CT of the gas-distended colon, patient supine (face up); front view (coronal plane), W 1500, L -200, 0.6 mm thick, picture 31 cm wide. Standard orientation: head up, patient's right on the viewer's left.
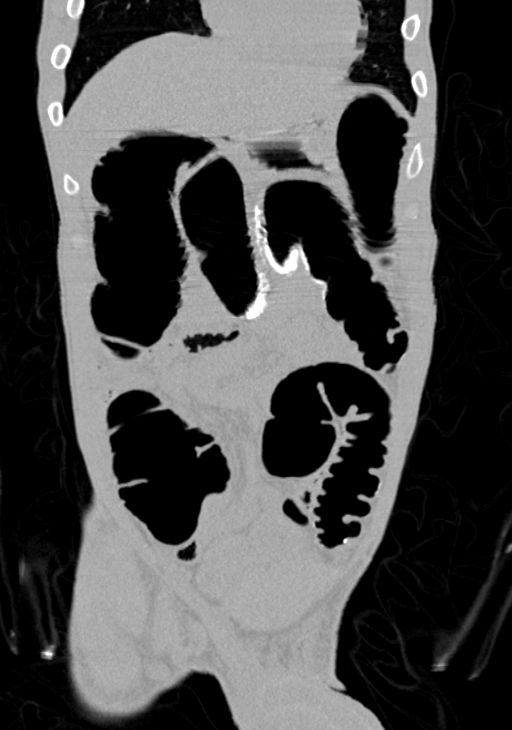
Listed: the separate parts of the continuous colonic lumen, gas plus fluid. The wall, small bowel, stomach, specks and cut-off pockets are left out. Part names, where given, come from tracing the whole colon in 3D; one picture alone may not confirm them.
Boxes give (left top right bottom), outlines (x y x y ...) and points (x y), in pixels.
Colon lumen: 7 pieces.
Right colic (hepatic) flexure running into the ascending colon, on the patient's right, at outline (179 136 213 145 193 163 189 159 181 161 175 169 172 191 167 190 180 240 178 247 184 249 180 258 185 262 176 278 179 298 175 313 156 341 146 346 104 333 95 324 92 297 98 284 108 284 96 260 95 216 108 216 111 210 105 202 97 200 92 179 94 169 104 165 102 158 124 150 121 142 140 137): 5.1 cm wide, gas only. Ascending colon, on the patient's right, at (104 340 136 356): 0.6 cm wide, filled with gas. Cecum near the ascending colon, on the patient's right, at outline (130 391 148 392 158 400 143 415 168 409 183 422 185 430 196 429 210 435 212 440 193 447 196 458 216 445 225 459 228 477 224 488 204 495 194 530 177 544 157 539 148 525 125 505 119 493 122 488 148 481 146 477 135 477 119 483 114 470 116 452 110 437 122 424 109 427 108 411 114 400): 4.0 cm wide, filled with gas. Transverse colon near the right colic (hepatic) flexure, near the midline, at outline (217 159 225 159 241 183 247 228 244 235 249 237 246 247 252 248 249 256 256 275 255 317 236 316 220 298 202 269 201 263 208 253 192 243 182 219 182 190 200 169): 3.9 cm wide, under 5% fluid, tagged bright, near 700 HU, fluid at (236 296 258 317). Sigmoid colon, on the patient's left, at outline (326 362 368 374 388 399 388 432 379 442 383 460 367 469 378 480 376 488 372 496 356 495 369 510 343 514 341 522 354 521 359 531 332 546 319 537 325 529 316 526 318 497 327 493 326 478 334 476 331 465 344 459 340 448 352 447 347 441 358 437 347 425 374 413 357 412 351 403 345 414 337 414 318 381 315 387 331 417 319 423 334 433 326 458 299 476 274 475 263 460 277 386 297 370): 3.9 cm wide, no fluid. Transverse colon, on the patient's left, at outline (283 181 320 184 342 207 347 219 341 221 350 231 347 235 351 245 368 263 370 281 382 285 395 313 393 318 398 325 387 328 386 341 392 344 396 334 405 332 406 346 395 363 386 361 378 369 365 364 365 352 359 350 358 342 345 330 345 319 337 320 329 313 328 282 312 273 301 236 297 244 305 260 286 271 274 264 265 227 265 197 272 185): 3.5 cm wide, fluid fills about 5%, tagged bright, near 630 HU, fluid at (272 242 305 270). Splenic flexure running into the transverse colon, on the patient's left, at (337 95 406 247): 3.9 cm wide, gas-filled, no fluid.